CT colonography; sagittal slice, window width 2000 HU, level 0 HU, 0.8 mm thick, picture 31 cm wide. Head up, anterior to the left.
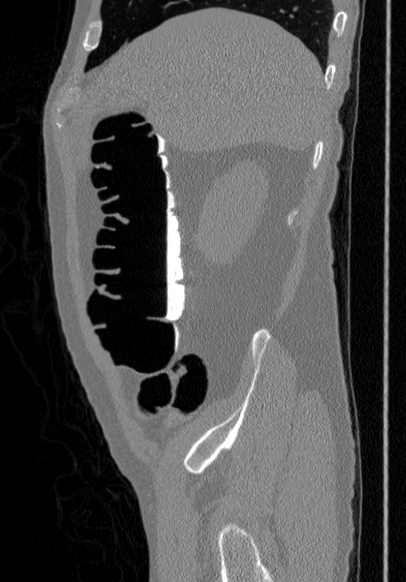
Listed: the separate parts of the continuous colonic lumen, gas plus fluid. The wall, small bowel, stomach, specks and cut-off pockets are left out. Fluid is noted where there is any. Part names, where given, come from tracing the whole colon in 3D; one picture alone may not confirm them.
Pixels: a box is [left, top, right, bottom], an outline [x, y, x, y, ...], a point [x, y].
The fluid lies against the posterior wall of the bowel, so the patient is supine (lying on the back).
The plane lies 11 cm right of the midline. One piece of colon lumen.
Stretch from the ascending colon to the cecum at [88, 113, 184, 372]: 4.9 cm wide, about 15% fluid, contrast-tagged, about 1180 HU, fluid at outline [156, 136, 164, 140, 163, 153, 167, 160, 165, 169, 170, 182, 167, 190, 173, 195, 174, 205, 171, 211, 176, 216, 180, 243, 179, 257, 183, 274, 177, 282, 183, 285, 184, 297, 183, 308, 177, 317, 164, 315, 166, 191, 165, 175, 160, 168, 161, 160, 156, 155, 158, 145] and [172, 323, 178, 348].